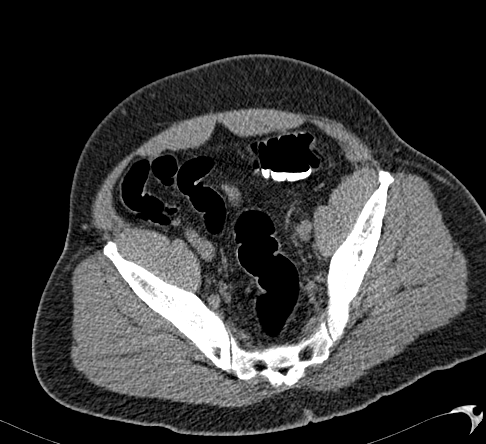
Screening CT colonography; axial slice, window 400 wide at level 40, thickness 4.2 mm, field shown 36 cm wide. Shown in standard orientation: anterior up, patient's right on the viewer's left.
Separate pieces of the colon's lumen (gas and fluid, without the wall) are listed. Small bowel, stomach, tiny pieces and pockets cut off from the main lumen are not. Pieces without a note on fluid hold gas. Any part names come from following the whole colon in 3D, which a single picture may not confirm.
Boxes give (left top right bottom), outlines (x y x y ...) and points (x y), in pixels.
Position: supine (face up), as the fluid layers on the posterior side.
Height: about 8 cm below the iliac crests. The open lumen of the colon shows in 2 places.
1. Rectum near the sigmoid colon, near the midline: outline (249 213 259 214 269 221 272 229 267 235 276 243 271 255 286 259 293 266 296 277 295 297 276 329 267 328 258 309 258 301 269 291 261 285 260 276 248 270 239 256 239 249 244 243 237 239 238 226 244 215); 2.6 cm wide.
2. Sigmoid colon, on the patient's left: (260 135 317 179); 2.8 cm wide; 20% of it is fluid, tagged bright, near 1050 HU, up to 10 mm deep, fluid at (262 167 310 179).